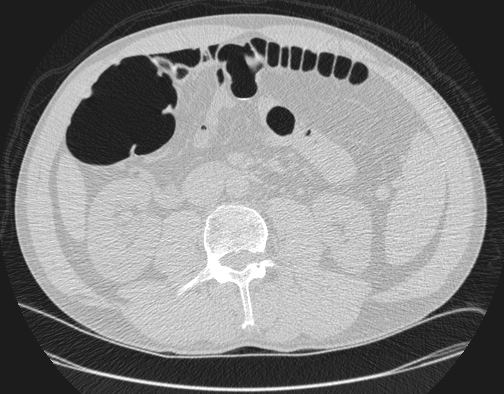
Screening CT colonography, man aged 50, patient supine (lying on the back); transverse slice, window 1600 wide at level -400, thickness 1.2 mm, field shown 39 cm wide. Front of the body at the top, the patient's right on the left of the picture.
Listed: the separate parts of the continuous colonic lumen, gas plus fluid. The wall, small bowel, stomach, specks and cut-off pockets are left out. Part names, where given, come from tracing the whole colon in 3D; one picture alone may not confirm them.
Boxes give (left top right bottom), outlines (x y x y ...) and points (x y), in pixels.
Height: about 4 cm above the top of the iliac crests. 10 separate pieces of colon lumen.
Colonic loop, on the patient's right, at (66 56 176 164): 5.6 cm wide, filled with gas. Colonic loop, near the midline, at outline (247 43 252 53 251 55 245 52 243 58 248 68 254 73 253 80 256 89 252 95 240 97 235 95 231 87 233 80 227 70 228 61 226 59 221 60 218 54 225 45 231 44 243 47): 1.7 cm wide, gas only. Colonic loop, near the midline, at (251 38 265 54): 0.8 cm wide, filled with gas. Colonic loop, near the midline, at (268 43 278 66): 0.9 cm wide, filled with gas. Colonic loop, on the patient's left, at (282 48 287 66): 0.4 cm wide, filled with gas. Colonic loop, on the patient's left, at (291 47 301 69): 0.8 cm wide, filled with gas. Colonic loop, on the patient's left, at (303 51 315 70): 0.9 cm wide, gas-filled, no fluid. Colonic loop, on the patient's left, at (318 53 333 75): 1.1 cm wide, filled with gas. Colonic loop, on the patient's left, at (334 56 350 78): 1.1 cm wide, gas-filled, no fluid. Colonic loop, on the patient's left, at (349 63 366 83): 1.2 cm wide, no fluid.